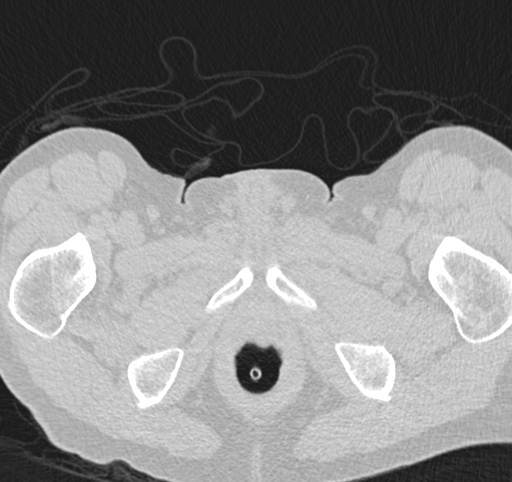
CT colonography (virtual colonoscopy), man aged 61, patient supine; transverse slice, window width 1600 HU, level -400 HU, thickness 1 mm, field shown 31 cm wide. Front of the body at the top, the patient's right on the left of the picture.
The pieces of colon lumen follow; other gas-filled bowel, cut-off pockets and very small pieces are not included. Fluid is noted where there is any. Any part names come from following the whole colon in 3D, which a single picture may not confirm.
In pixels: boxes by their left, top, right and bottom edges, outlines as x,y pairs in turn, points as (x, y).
Level: about 20 cm below the top of the iliac crests. The open lumen of the colon shows in one place.
1. Rectum, near the midline: (l=236, t=345, r=280, b=391); 2.4 cm wide.